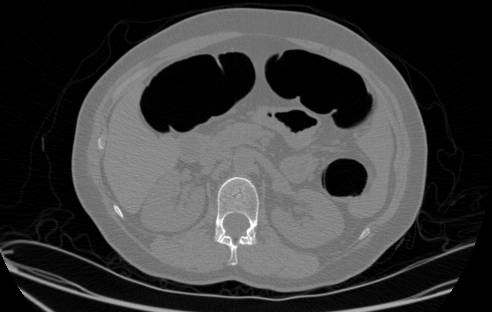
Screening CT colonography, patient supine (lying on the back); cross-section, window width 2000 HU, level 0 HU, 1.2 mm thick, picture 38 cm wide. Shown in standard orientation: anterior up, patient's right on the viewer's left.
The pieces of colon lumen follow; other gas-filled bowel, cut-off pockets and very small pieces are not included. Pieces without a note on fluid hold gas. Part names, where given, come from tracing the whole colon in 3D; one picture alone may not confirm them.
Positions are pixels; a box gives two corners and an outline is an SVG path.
The slice lies about 11 cm above the iliac crests. 3 separate pieces of colon lumen.
Hepatic flexure, on the patient's right, at x1=141 y1=53 x2=254 y2=131: 5.0 cm wide. Transverse colon, on the patient's left, at outline M289 50L321 56L359 75L371 97L365 116L350 126H339L332 116L336 108L320 113L303 104L299 95L287 98L278 94L267 80L266 64L273 56L277 55V61Z: 4.0 cm wide. Descending colon, on the patient's left, at x1=325 y1=159 x2=366 y2=195: 2.8 cm wide.